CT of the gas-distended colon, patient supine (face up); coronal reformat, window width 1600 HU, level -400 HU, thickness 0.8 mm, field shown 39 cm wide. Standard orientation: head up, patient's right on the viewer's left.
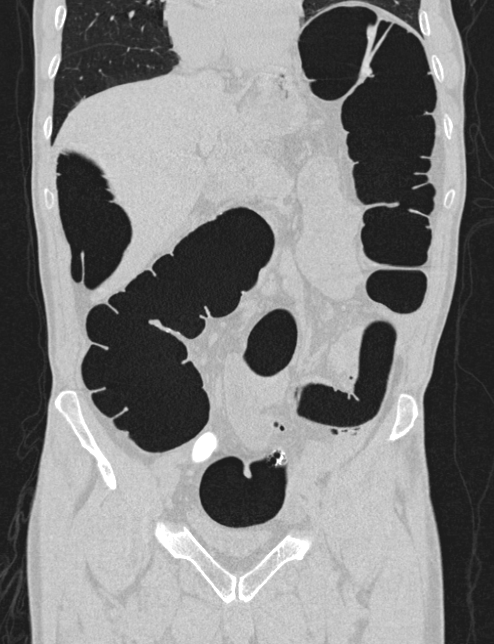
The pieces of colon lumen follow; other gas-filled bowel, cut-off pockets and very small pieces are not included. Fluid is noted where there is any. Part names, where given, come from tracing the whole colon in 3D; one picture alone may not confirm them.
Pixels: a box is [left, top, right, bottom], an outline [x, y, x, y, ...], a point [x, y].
9 separate pieces of colon lumen.
Colonic loop, on the patient's right, at [57, 154, 130, 288]: 4.4 cm wide. Colonic loop, on the patient's right, at outline [238, 208, 253, 211, 269, 226, 270, 256, 231, 311, 213, 316, 203, 306, 206, 316, 198, 317, 204, 326, 196, 336, 189, 338, 156, 317, 147, 320, 183, 344, 186, 356, 180, 363, 192, 363, 208, 401, 207, 420, 194, 436, 164, 451, 147, 451, 114, 422, 128, 406, 106, 415, 92, 397, 106, 387, 90, 389, 83, 379, 91, 345, 109, 349, 89, 337, 88, 314, 101, 304, 118, 314, 109, 303, 113, 295, 124, 293, 144, 271, 156, 276, 157, 260, 172, 257, 198, 227]: 6.1 cm wide. Colonic loop, on the patient's right, at [192, 433, 216, 461]: 1.5 cm wide, filled with fluid, tagged bright, near 1210 HU. Colonic loop, near the midline, at [200, 453, 285, 526]: 4.1 cm wide, gas, with bright residue at its wall. Colonic loop, near the midline, at [244, 309, 296, 375]: 3.7 cm wide. Colonic loop, on the patient's left, at [298, 7, 376, 99]: 5.0 cm wide. Colonic loop, on the patient's left, at [342, 24, 435, 265]: 6.1 cm wide. Colonic loop, on the patient's left, at [367, 270, 425, 312]: 3.3 cm wide. Colonic loop, on the patient's left, at [373, 20, 390, 47]: 0.7 cm wide.